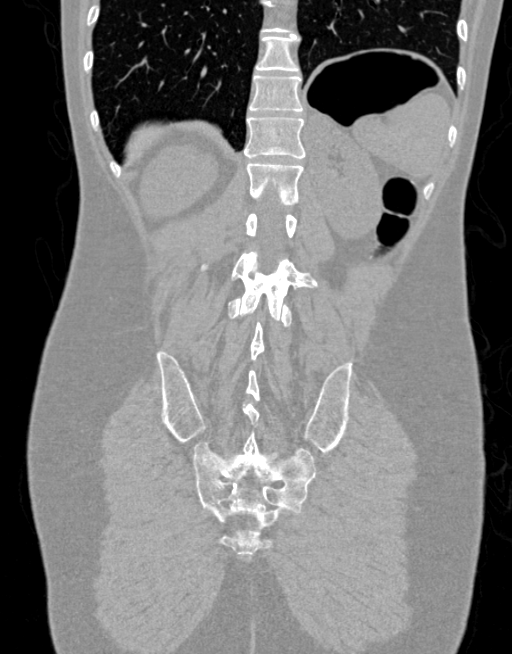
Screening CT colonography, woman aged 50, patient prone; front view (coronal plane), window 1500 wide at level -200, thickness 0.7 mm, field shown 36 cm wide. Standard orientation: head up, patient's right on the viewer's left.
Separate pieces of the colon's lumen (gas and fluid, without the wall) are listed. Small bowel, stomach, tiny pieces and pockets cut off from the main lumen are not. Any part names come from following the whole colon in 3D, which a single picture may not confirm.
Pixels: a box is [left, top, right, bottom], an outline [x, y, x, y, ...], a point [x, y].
Colon lumen: 2 pieces.
Descending colon, on the patient's left, at [377, 213, 408, 246]: 1.9 cm wide, no fluid. Descending colon, on the patient's left, at [383, 177, 415, 214]: 2.2 cm wide, no fluid.